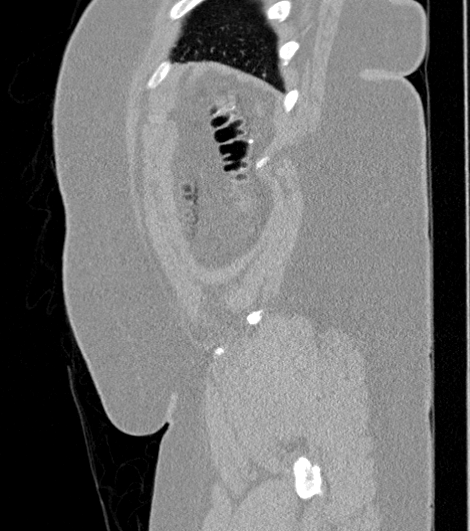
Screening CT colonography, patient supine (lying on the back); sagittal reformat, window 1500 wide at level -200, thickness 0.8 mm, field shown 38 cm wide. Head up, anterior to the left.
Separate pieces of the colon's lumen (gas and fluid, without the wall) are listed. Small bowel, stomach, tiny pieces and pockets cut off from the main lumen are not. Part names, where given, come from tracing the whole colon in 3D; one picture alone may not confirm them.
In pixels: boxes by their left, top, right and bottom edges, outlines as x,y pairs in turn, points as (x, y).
The plane lies 13 cm left of the midline. The open lumen of the colon shows in 3 places.
1. Loop of colon: (l=212, t=116, r=226, b=125); 0.6 cm wide; gas-filled, no fluid.
2. Loop of colon: outline (235,123,236,124,233,127,234,132,236,132,234,136,224,141,219,141,216,139,215,133,218,130,229,127,231,124,234,125); 1.0 cm wide; gas-filled, no fluid.
3. Loop of colon: outline (235,141,241,141,245,144,245,147,242,148,245,149,244,153,236,160,237,162,239,162,239,165,237,165,235,168,226,170,225,166,233,163,234,164,236,161,234,159,228,160,226,158,232,154,228,151,222,153,220,147,222,145,232,144); 1.1 cm wide; gas only.